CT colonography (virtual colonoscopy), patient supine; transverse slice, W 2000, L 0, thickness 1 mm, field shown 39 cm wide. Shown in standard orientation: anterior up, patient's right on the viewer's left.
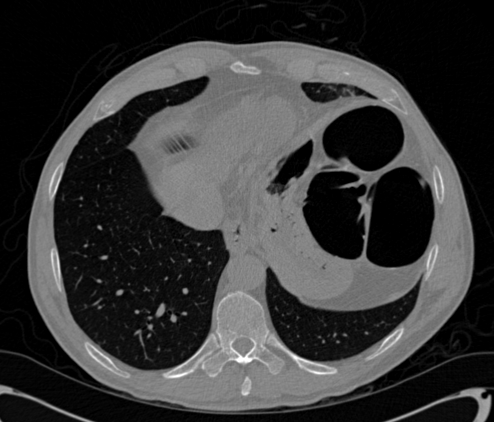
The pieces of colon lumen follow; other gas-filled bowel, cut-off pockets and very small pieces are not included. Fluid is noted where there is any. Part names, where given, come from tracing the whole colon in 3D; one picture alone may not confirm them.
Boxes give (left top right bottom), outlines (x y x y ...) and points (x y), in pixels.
The slice lies about 20 cm above the top of the iliac crests. 3 separate pieces of colon lumen.
1. Colon, on the patient's left: (303 172 365 258); 4.0 cm wide.
2. Colon, on the patient's left: (323 106 403 170); 4.7 cm wide.
3. Colon, on the patient's left: (367 167 433 266); 4.8 cm wide.
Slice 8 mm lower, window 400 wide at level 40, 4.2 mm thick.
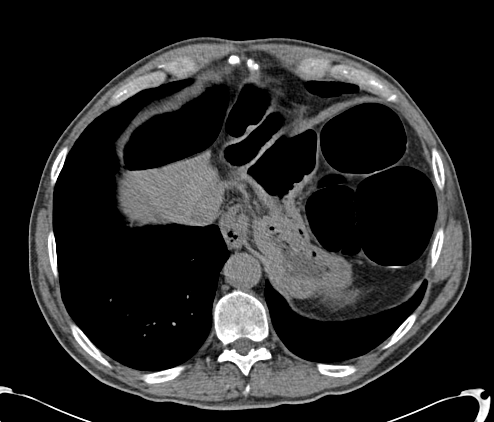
The open lumen of the colon shows in 5 places.
1. Colon, on the patient's right: outline (215 95 221 97 224 106 221 106 219 129 211 143 157 165 128 166 128 148 139 131 154 120 179 114 199 100); 3.4 cm wide.
2. Colon, on the patient's left: (307 186 353 249); 3.4 cm wide.
3. Colon, on the patient's left: (322 104 405 172); 5.1 cm wide.
4. Colon, on the patient's left: (344 228 358 252); 0.9 cm wide.
5. Colon, on the patient's left: (357 167 435 264); 6.0 cm wide.
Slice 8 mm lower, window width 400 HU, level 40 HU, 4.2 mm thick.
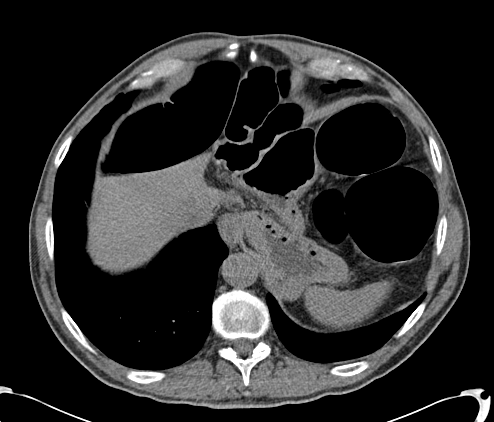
Colon lumen: 4 pieces.
1. Colon, on the patient's right: outline (213 64 225 64 236 73 231 102 216 137 200 151 162 167 108 169 116 139 126 122 151 107 159 105 164 110 167 104 173 106 173 98 195 82 201 69); 4.6 cm wide.
2. Colon, on the patient's left: (316 193 343 239); 1.9 cm wide.
3. Colon, on the patient's left: (317 104 403 173); 4.9 cm wide.
4. Colon, on the patient's left: (347 168 436 260); 6.5 cm wide.